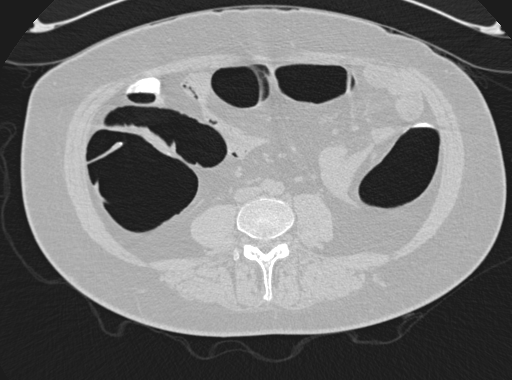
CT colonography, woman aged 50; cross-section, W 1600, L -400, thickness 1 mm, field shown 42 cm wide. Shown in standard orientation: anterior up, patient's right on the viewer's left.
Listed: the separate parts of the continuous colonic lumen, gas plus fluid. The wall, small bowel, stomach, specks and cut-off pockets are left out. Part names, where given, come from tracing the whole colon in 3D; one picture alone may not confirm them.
Boxes give (left top right bottom), outlines (x y x y ...) and points (x y), in pixels.
The fluid lies against the anterior wall of the bowel, so the patient is prone (lying on the front).
Level: about 2 cm above the top of the iliac crests. Colon lumen: 6 pieces.
1. Ascending colon near the cecum, on the patient's right: (87 130 197 231); 6.3 cm wide; no fluid.
2. Transverse colon, on the patient's right: outline (127 106 171 110 207 125 219 134 225 144 223 158 211 166 203 166 197 161 192 163 177 152 173 139 169 145 146 125 105 122 109 113); 3.2 cm wide; gas only.
3. Transverse colon, on the patient's right: (127 78 156 102); 1.9 cm wide; 65% of it is fluid, contrast-tagged, about 690 HU, up to 15 mm deep, fluid at (127 78 156 95).
4. Sigmoid colon, near the midline: (212 67 258 106); 3.1 cm wide; gas only.
5. Sigmoid colon, on the patient's left: (276 65 346 102); 3.0 cm wide; no fluid.
6. Descending colon, on the patient's left: outline (419 123 430 124 438 135 437 160 425 188 414 198 395 206 365 202 359 192 363 179 400 137); 4.1 cm wide; a little fluid, tagged (420 HU), up to 5 mm deep, fluid at (414 123 432 128).